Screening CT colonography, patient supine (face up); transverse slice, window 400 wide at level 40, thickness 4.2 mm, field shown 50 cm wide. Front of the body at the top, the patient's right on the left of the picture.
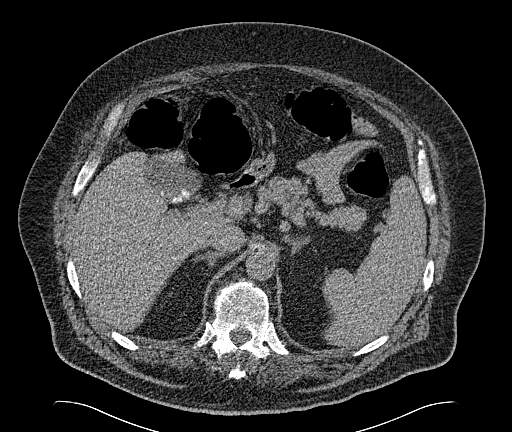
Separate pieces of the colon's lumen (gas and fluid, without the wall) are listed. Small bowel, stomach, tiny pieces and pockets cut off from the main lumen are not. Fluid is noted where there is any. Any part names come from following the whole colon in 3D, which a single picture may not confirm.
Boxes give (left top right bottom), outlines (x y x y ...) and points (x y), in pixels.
Height: about 15 cm above the top of the iliac crests. Colon lumen: 5 pieces.
1. Colon, on the patient's right: (131 110 180 146); 3.3 cm wide.
2. Colon, on the patient's right: (149 100 167 107); 0.7 cm wide.
3. Colon, near the midline: (189 99 250 172); 4.7 cm wide.
4. Colon, on the patient's left: (292 89 349 138); 3.2 cm wide.
5. Colon, on the patient's left: (348 164 387 195); 2.7 cm wide.